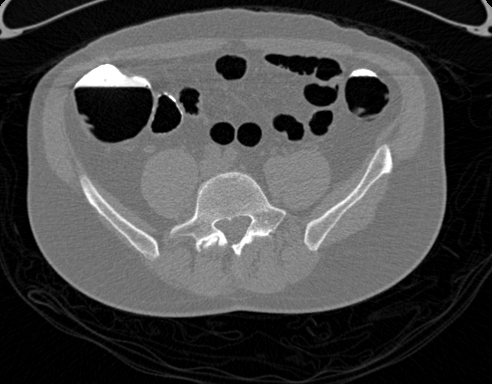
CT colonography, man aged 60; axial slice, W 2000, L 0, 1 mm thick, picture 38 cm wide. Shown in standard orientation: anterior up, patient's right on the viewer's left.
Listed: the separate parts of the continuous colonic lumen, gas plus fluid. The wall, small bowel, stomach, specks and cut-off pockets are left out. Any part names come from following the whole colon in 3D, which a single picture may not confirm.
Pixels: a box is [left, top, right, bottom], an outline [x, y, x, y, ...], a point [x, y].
The fluid lies against the front wall of the bowel, so the patient is prone (face down).
The slice lies about 2 cm below the top of the iliac crests. 2 separate pieces of colon lumen.
| Part | Side | Place | Width | Content |
| --- | --- | --- | --- | --- |
| cecum | on the patient's right | [75, 63, 151, 141] | 4.9 cm | fluid fills about 25%, tagged bright, near 1420 HU, up to 21 mm deep, fluid at [76, 63, 149, 89] |
| junction of the sigmoid and descending colon | on the patient's left | [346, 69, 387, 115] | 2.7 cm | about 15% fluid, tagged (1480 HU), up to 8 mm deep, fluid at [351, 69, 377, 78] |
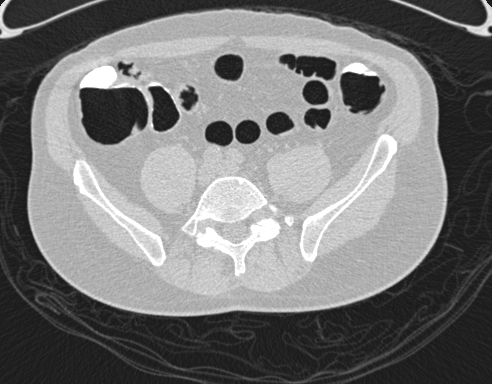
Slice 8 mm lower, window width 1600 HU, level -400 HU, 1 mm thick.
The open lumen of the colon shows in 2 places.
| Part | Side | Place | Width | Content |
| --- | --- | --- | --- | --- |
| cecum | on the patient's right | [80, 66, 147, 143] | 4.3 cm | fluid fills about 20%, tagged bright, near 1510 HU, up to 19 mm deep, fluid at [80, 66, 132, 89] |
| junction of the sigmoid and descending colon | on the patient's left | [341, 63, 384, 112] | 2.8 cm | fluid fills about 20%, tagged bright, near 1240 HU, up to 11 mm deep, fluid at [343, 63, 375, 76] |
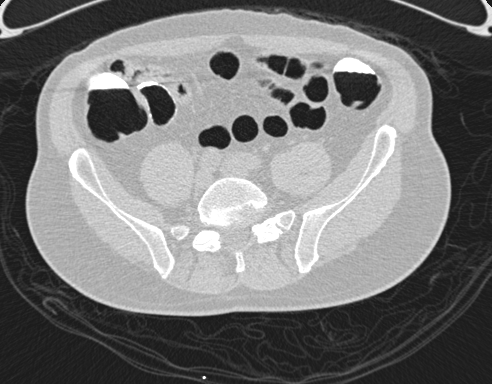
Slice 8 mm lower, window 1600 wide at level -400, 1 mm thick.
The open lumen of the colon shows in 2 places.
| Part | Side | Place | Width | Content |
| --- | --- | --- | --- | --- |
| cecum | on the patient's right | [88, 73, 146, 141] | 3.6 cm | fluid fills about 20%, contrast-tagged, about 1670 HU, up to 15 mm deep, fluid at [89, 73, 131, 91] |
| junction of the sigmoid and descending colon | on the patient's left | [334, 58, 379, 108] | 3.0 cm | fluid fills about 30%, tagged bright, near 1480 HU, up to 13 mm deep, fluid at [335, 58, 373, 74] |